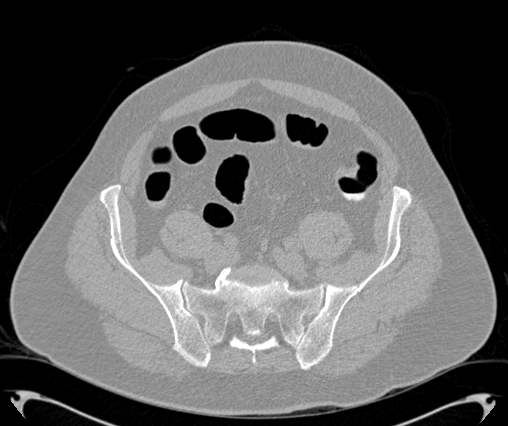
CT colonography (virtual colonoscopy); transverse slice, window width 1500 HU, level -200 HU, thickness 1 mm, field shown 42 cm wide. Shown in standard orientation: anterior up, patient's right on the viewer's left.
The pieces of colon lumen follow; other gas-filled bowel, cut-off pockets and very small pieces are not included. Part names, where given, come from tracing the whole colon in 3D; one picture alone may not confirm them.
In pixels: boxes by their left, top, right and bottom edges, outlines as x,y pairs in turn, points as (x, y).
Patient supine: fluid settles along the posterior wall.
Level: about 6 cm below the iliac crests. The open lumen of the colon shows in 4 places.
1. Cecum, on the patient's right: (l=153, t=148, r=170, b=162); 1.1 cm wide; gas-filled, no fluid.
2. Sigmoid colon, near the midline: (l=216, t=155, r=248, b=203); 2.3 cm wide; gas only.
3. Sigmoid colon, on the patient's left: (l=287, t=114, r=327, b=145); 1.9 cm wide; gas-filled, no fluid.
4. Sigmoid-descending junction, on the patient's left: outline (361,152,366,153,375,159,376,176,371,183,365,186,363,195,360,198,348,198,344,195,344,191,339,181,343,178,349,178,356,181,358,180,357,174,361,167,357,156); 1.6 cm wide; about 15% fluid, contrast-tagged, about 480 HU, up to 7 mm deep, fluid at (l=344, t=191, r=363, b=199).
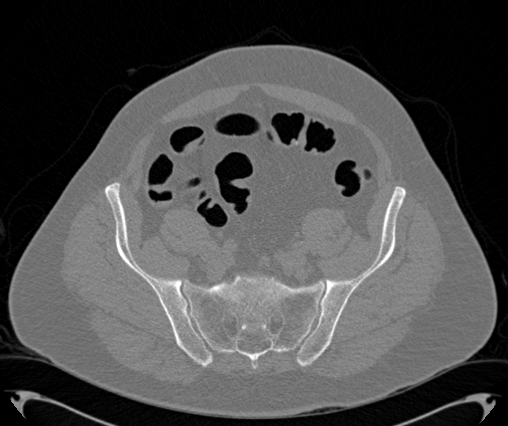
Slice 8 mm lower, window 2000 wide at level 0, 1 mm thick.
Colon lumen: 4 pieces.
1. Sigmoid colon, near the midline: outline (231,153,244,155,251,165,251,172,248,175,233,178,228,181,230,185,248,191,248,194,244,198,246,203,245,208,240,212,235,209,237,205,234,202,227,201,222,195,219,178,215,172,218,164); 2.1 cm wide; filled with gas.
2. Sigmoid colon, near the midline: (l=272, t=113, r=303, b=143); 1.9 cm wide; gas only.
3. Sigmoid colon, on the patient's left: (l=305, t=122, r=334, b=151); 1.7 cm wide; gas-filled, no fluid.
4. Sigmoid colon near the descending colon, on the patient's left: (l=335, t=161, r=359, b=195); 1.4 cm wide; gas-filled, no fluid.
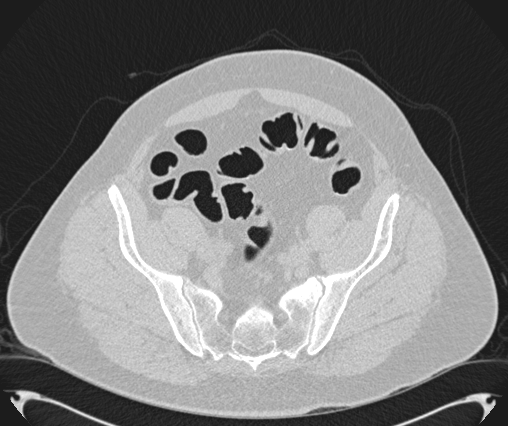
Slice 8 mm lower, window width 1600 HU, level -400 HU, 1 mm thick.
6 separate pieces of colon lumen.
1. Sigmoid colon, near the midline: (l=219, t=147, r=262, b=177); 1.8 cm wide; filled with gas.
2. Sigmoid colon, near the midline: (l=222, t=184, r=252, b=218); 1.9 cm wide; filled with gas.
3. Upper rectum or lowest sigmoid colon, near the midline: outline (253,227,263,228,268,232,267,239,260,247,250,237,248,233,248,231); 1.3 cm wide; gas-filled, no fluid.
4. Sigmoid colon, near the midline: (l=262, t=113, r=296, b=147); 1.9 cm wide; gas only.
5. Sigmoid colon, on the patient's left: outline (315,123,319,130,323,128,334,133,334,138,329,140,324,148,324,152,328,153,334,146,337,145,337,150,332,155,325,157,322,157,320,155,311,155,311,152,315,144,315,137,313,135,305,144,305,138,308,131,312,124); 1.2 cm wide; gas only.
6. Sigmoid colon, on the patient's left: (l=332, t=168, r=359, b=192); 1.6 cm wide; gas-filled, no fluid.